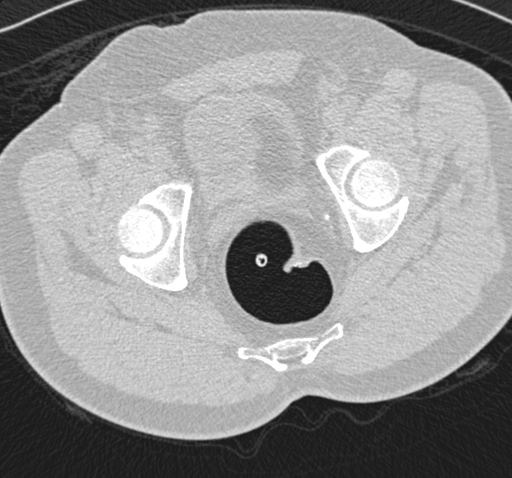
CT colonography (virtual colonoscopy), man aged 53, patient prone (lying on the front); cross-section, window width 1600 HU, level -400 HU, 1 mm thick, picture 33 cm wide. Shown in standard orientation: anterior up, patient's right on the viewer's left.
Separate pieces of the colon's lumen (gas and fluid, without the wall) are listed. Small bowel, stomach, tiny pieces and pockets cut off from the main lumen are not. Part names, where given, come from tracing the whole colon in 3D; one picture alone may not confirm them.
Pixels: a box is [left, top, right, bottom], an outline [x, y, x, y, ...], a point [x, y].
The slice lies about 12 cm below the iliac crests. One piece of colon lumen.
Rectum near the sigmoid colon, near the midline, at [226, 222, 331, 323]: 3.5 cm wide, no fluid.